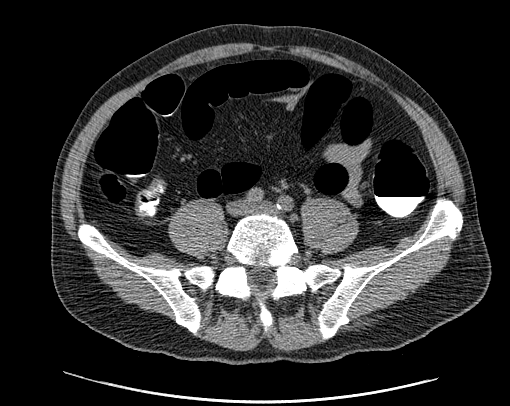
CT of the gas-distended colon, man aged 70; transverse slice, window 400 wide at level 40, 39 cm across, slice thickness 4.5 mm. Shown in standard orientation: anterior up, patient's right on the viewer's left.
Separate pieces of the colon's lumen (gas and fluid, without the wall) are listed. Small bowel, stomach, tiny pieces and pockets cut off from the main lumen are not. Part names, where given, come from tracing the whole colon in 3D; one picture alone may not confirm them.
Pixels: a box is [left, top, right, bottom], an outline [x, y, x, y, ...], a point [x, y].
Position: supine (face up), as the fluid layers on the back side.
Height: about 4 cm below the iliac crests. 3 separate pieces of colon lumen.
1. Cecum, on the patient's right: [96, 98, 156, 177]; 4.0 cm wide; a little fluid, tagged (340 HU), up to 4 mm deep, fluid at [127, 173, 144, 177].
2. Sigmoid-descending junction, on the patient's left: [375, 155, 427, 216]; 3.6 cm wide; fluid fills about 30%, contrast-tagged, about 1070 HU, up to 18 mm deep, fluid at [376, 194, 422, 216].
3. Sigmoid-descending junction, on the patient's left: [382, 143, 407, 155]; 0.8 cm wide; filled with gas.